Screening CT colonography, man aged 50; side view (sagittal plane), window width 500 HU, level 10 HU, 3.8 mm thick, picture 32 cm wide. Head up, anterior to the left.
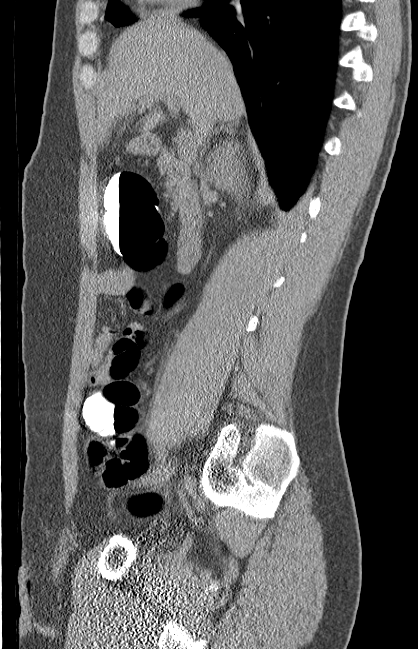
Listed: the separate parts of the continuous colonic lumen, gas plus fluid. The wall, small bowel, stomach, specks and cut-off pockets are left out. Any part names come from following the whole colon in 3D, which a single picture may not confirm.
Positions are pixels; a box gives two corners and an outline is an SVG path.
The fluid lies against the anterior wall of the bowel, so the patient is prone (lying on the front).
The plane lies 4 cm right of the midline. 3 separate pieces of colon lumen.
1. Colon: x1=83 y1=405 x2=135 y2=433; 2.0 cm wide; 65% of it is fluid, tagged (1280 HU), up to 27 mm deep, fluid at x1=83 y1=405 x2=117 y2=433.
2. Colon: x1=104 y1=173 x2=165 y2=268; 3.8 cm wide; about 25% fluid, tagged (1450 HU), up to 14 mm deep, fluid at x1=104 y1=173 x2=122 y2=254.
3. Colon: x1=132 y1=495 x2=158 y2=513; 1.3 cm wide; gas only.